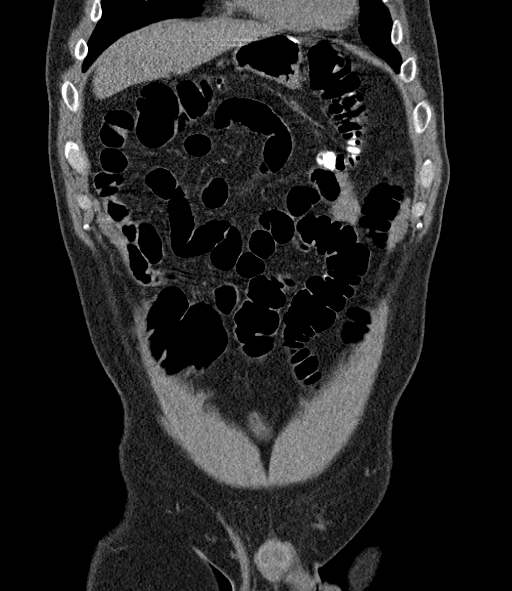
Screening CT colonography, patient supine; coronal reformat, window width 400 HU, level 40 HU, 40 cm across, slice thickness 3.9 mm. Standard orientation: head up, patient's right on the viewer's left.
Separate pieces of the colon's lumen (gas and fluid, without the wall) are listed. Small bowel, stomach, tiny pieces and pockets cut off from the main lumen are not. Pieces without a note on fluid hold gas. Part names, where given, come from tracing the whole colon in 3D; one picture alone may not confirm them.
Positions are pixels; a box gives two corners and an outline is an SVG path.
10 separate pieces of colon lumen.
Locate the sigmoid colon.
Near the midline, outline M259 277L275 285L284 299L278 305L269 304L266 307L270 312H275L277 323L271 332L260 330L253 332L254 338L263 337L270 342L267 349L254 354L247 349L248 344L240 339L237 332L239 325L235 318L245 302L255 303V299L249 294L251 282Z, 2.1 cm wide; on the patient's left, outline M307 217L337 222L339 233L351 227L353 243L367 250V258L362 274L353 273L358 282L345 284L352 291L340 294L342 306L323 305L334 313L330 325L317 331L310 323L312 334H299L305 340L289 339L285 315L295 314L289 310L294 298L300 291L314 296L307 286L312 278L334 281L329 271L336 269L328 267L327 259L339 253L320 252L315 238L304 240L298 225Z, 2.2 cm wide; on the patient's left, x1=295 y1=350 x2=307 y2=361, 0.5 cm wide; on the patient's left, x1=298 y1=358 x2=315 y2=375, 0.9 cm wide.
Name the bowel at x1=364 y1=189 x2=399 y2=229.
Descending colon, 1.8 cm wide.
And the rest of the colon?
Hepatic flexure, on the patient's right, x1=137 y1=84 x2=177 y2=145, 2.6 cm wide.
Cecum, on the patient's right, outline M169 288L179 290L187 304L176 326L190 308L202 305L212 311L224 332L226 341L222 350L199 365L192 362L172 369L166 363L168 346L160 352L155 348L157 328L152 325L150 313L159 295Z, 3.7 cm wide.
Transverse colon near the hepatic flexure, on the patient's right, outline M185 83H191L196 88L199 95L206 104L205 109L199 115L195 113L194 117H192L189 114L180 95V87Z, 1.5 cm wide.
Transverse colon near the left colic (splenic) flexure, on the patient's left, outline M312 48H317L320 51H332L338 60L336 59L334 61L328 75L333 76L348 69L347 72L339 76L336 80L341 82L345 78L352 76L357 80L356 86L330 96H325L324 94L332 91L331 85L323 84L316 88L313 87L311 83L318 78L311 75L310 67L312 58L309 52Z, 1.7 cm wide.
Junction of the sigmoid and descending colon, on the patient's left, x1=347 y1=326 x2=360 y2=337, 0.6 cm wide.